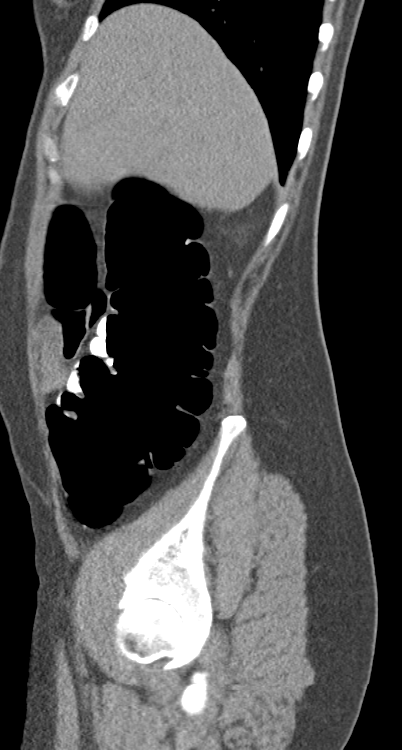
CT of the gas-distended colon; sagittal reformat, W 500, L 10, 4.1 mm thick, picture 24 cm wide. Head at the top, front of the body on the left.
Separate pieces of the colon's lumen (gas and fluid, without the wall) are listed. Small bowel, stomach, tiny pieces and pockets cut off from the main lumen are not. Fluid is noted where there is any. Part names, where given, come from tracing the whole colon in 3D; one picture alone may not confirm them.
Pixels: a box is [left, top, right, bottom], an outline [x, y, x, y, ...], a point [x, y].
Position: prone (face down), as the fluid layers on the anterior side.
The plane lies 9 cm right of the midline. The open lumen of the colon shows in 3 places.
| Part | Place | Width | Content |
| --- | --- | --- | --- |
| transverse colon | [46, 208, 94, 308] | 2.9 cm | gas |
| stretch from the ascending colon to the cecum | outline [126, 182, 153, 184, 198, 217, 199, 233, 186, 235, 182, 244, 196, 243, 206, 255, 206, 272, 194, 279, 208, 284, 210, 300, 201, 304, 213, 314, 214, 331, 212, 346, 200, 344, 210, 355, 208, 368, 200, 369, 205, 375, 187, 376, 209, 383, 209, 402, 198, 413, 178, 402, 173, 406, 196, 422, 193, 438, 179, 444, 182, 453, 165, 468, 156, 465, 150, 448, 150, 465, 145, 457, 135, 459, 133, 465, 146, 471, 136, 481, 146, 481, 122, 502, 65, 487, 47, 410, 54, 406, 70, 421, 78, 420, 78, 411, 64, 406, 62, 398, 64, 393, 87, 397, 68, 387, 73, 367, 84, 358, 98, 359, 111, 377, 119, 373, 107, 357, 93, 353, 91, 343, 103, 318, 121, 313, 112, 295, 123, 287, 107, 286, 106, 236, 109, 210] | 5.3 cm | under 5% fluid, contrast-tagged, about 1020 HU, fluid at [91, 318, 115, 364] and [68, 362, 83, 391] |
| cecum | outline [71, 499, 87, 501, 88, 503, 111, 505, 112, 507, 115, 507, 119, 510, 112, 518, 103, 522, 102, 524, 88, 524, 78, 517, 72, 506] | 1.3 cm | gas |